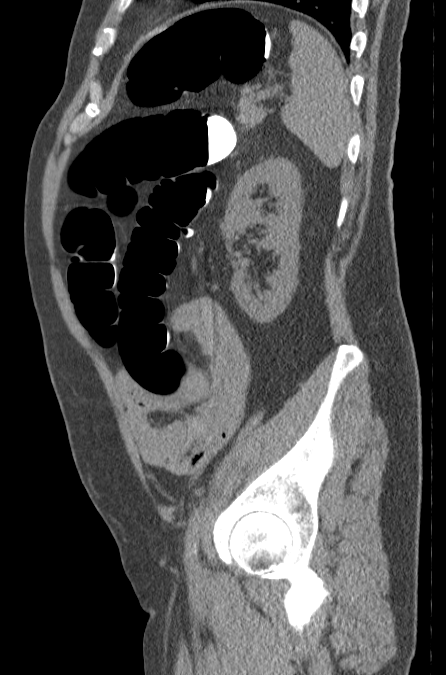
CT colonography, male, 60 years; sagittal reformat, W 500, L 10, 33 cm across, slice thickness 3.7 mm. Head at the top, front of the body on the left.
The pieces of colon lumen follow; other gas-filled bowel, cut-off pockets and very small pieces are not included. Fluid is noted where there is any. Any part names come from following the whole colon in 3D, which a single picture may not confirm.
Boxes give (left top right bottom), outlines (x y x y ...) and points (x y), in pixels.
Patient supine (face up): fluid settles along the posterior wall.
The plane lies 9 cm left of the midline. The open lumen of the colon shows in 6 places.
Sigmoid colon at (63 209 113 258): 2.3 cm wide. Sigmoid colon at (69 265 115 342): 2.6 cm wide. Transverse colon at outline (178 111 196 112 199 121 207 117 224 118 234 132 233 148 210 164 196 164 173 174 160 171 155 178 141 176 131 181 123 170 124 181 105 192 88 173 92 194 74 185 72 170 104 133 134 119 165 118): 4.2 cm wide, fluid fills about 15%, tagged bright, near 1160 HU, up to 24 mm deep, fluid at (204 117 235 164). Descending colon at (110 188 134 211): 1.5 cm wide. Sigmoid colon near the descending colon at outline (187 175 202 180 203 202 185 224 167 220 177 228 177 236 163 236 176 245 174 264 168 272 155 271 163 279 163 289 158 294 144 295 161 306 161 318 155 324 162 325 168 334 167 343 158 353 173 353 181 369 172 388 157 391 136 379 124 362 119 337 126 309 120 303 123 292 119 284 133 233 143 227 138 213 155 208 150 197 163 185 162 181 175 184): 3.1 cm wide, gas, with bright residue at its wall. Splenic flexure running into the transverse colon at outline (219 10 244 12 268 34 268 55 262 58 260 66 246 78 232 78 225 72 220 52 216 55 216 77 202 87 174 84 171 91 177 95 172 99 154 103 135 101 128 87 135 82 128 71 144 47 186 18): 4.6 cm wide, a little fluid, contrast-tagged, about 720 HU, up to 5 mm deep, fluid at (263 32 269 57).